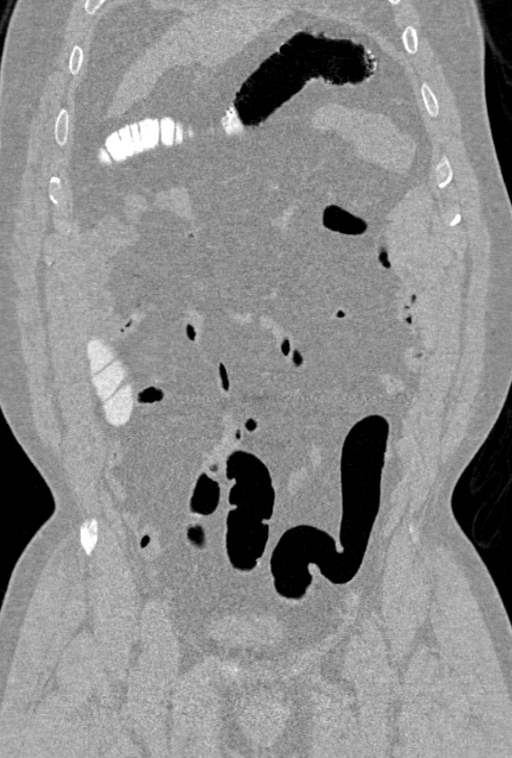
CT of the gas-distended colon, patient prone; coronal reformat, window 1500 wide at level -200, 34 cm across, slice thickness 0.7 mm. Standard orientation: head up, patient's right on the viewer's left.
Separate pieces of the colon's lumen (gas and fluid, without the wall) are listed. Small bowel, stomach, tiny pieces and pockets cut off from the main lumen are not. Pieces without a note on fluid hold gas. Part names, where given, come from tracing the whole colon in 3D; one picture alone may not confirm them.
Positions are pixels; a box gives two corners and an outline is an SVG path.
7 separate pieces of colon lumen.
Cecum, on the patient's right, at outline M94 340L107 347L112 361L120 362L124 371L120 385L129 386L132 389V408L127 419L122 423H112L108 420L103 401L97 393V388L106 375L91 379L87 349L88 344Z: 2.0 cm wide, fluid-filled, almost no gas, tagged bright, near 340 HU. Transverse colon, on the patient's right, at outline M146 119L173 121L180 126L181 138L179 141L175 139L171 144L158 142L151 148L121 158L110 156L106 161L101 157L102 150L106 147V140L112 133Z: 1.9 cm wide, filled with fluid, tagged (630 HU). Sigmoid colon, on the patient's right, at x1=188 y1=527 x2=202 y2=543: 0.7 cm wide. Sigmoid colon, on the patient's right, at x1=192 y1=475 x2=218 y2=513: 1.7 cm wide. Transverse colon, on the patient's left, at outline M300 33L327 42L344 40L360 45L371 56V72L361 80L337 83L322 74L310 75L296 92L256 124L238 131L222 129L226 112L238 111L237 93L243 84L247 86L248 79L271 56H282L281 46L290 45V40Z: 2.8 cm wide, 5% of it is fluid, tagged bright, near 410 HU, fluid at x1=221 y1=111 x2=247 y2=130. Sigmoid colon, near the midline, at x1=227 y1=451 x2=273 y2=569: 2.6 cm wide. Sigmoid colon, on the patient's left, at outline M372 415L386 422L387 432L377 511L355 573L347 581L333 582L318 564L308 562L310 581L304 592L298 596L280 593L271 559L287 531L298 526L313 527L332 539L337 553L344 551L340 538L344 512L343 447L352 428Z: 2.8 cm wide.